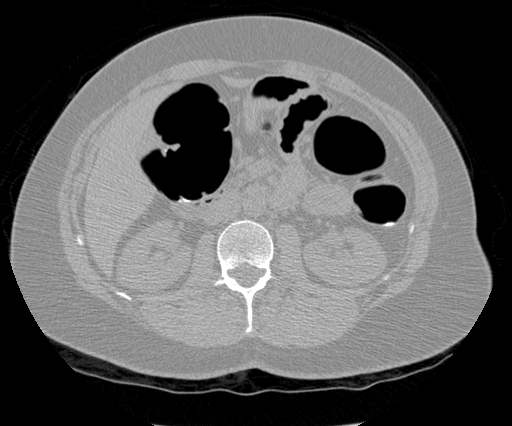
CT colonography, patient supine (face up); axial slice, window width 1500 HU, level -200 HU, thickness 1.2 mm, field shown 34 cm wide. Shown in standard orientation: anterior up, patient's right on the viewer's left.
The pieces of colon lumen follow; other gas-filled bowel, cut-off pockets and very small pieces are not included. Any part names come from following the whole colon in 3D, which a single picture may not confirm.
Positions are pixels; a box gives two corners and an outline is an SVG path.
The slice lies about 7 cm above the iliac crests. The open lumen of the colon shows in 3 places.
1. Right colic (hepatic) flexure, on the patient's right: x1=142 y1=84 x2=231 y2=199; 4.0 cm wide; filled with gas.
2. Transverse colon near the left colic (splenic) flexure, on the patient's left: x1=314 y1=116 x2=384 y2=174; 3.7 cm wide; gas-filled, no fluid.
3. Descending colon near the left colic (splenic) flexure, on the patient's left: x1=354 y1=186 x2=404 y2=222; 2.4 cm wide; no fluid.
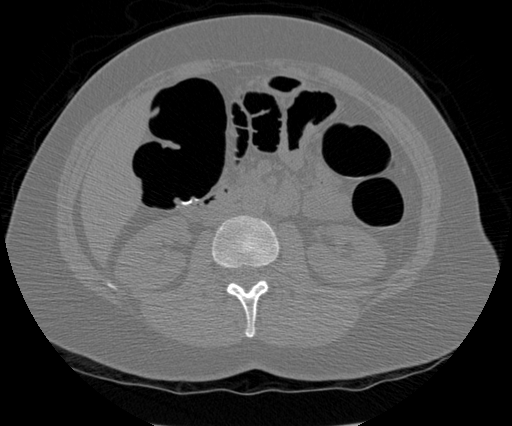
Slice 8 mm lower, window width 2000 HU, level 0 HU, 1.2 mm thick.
The open lumen of the colon shows in 3 places.
1. Transverse colon running into the right colic (hepatic) flexure, on the patient's right: x1=133 y1=78 x2=226 y2=208; 4.4 cm wide; gas, with bright residue at its wall.
2. Transverse colon near the left colic (splenic) flexure, on the patient's left: x1=323 y1=124 x2=389 y2=176; 3.3 cm wide; gas-filled, no fluid.
3. Descending colon, on the patient's left: x1=352 y1=178 x2=402 y2=225; 3.1 cm wide; no fluid.
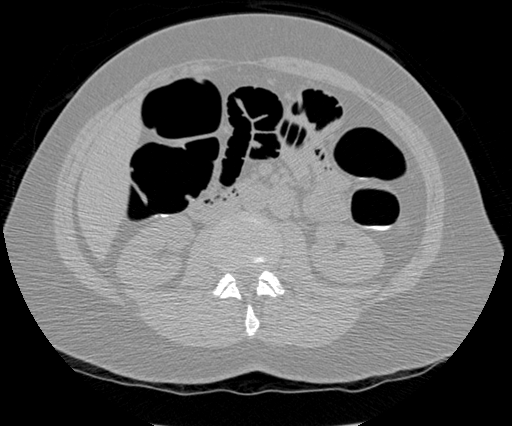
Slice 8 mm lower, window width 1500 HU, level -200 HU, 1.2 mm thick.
Colon lumen: 4 pieces.
1. Right colic (hepatic) flexure running into the ascending colon, on the patient's right: x1=128 y1=138 x2=218 y2=219; 3.7 cm wide; gas-filled, no fluid.
2. Transverse colon running into the right colic (hepatic) flexure, on the patient's right: x1=142 y1=79 x2=220 y2=137; 3.8 cm wide; no fluid.
3. Transverse colon near the left colic (splenic) flexure, on the patient's left: x1=334 y1=128 x2=405 y2=179; 3.3 cm wide; no fluid.
4. Descending colon, on the patient's left: x1=352 y1=190 x2=398 y2=224; 2.4 cm wide; gas, with bright residue at its wall.